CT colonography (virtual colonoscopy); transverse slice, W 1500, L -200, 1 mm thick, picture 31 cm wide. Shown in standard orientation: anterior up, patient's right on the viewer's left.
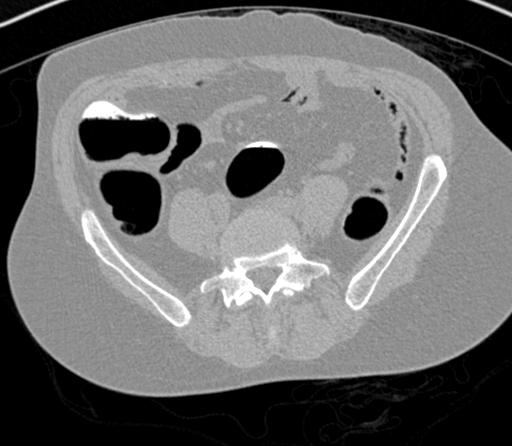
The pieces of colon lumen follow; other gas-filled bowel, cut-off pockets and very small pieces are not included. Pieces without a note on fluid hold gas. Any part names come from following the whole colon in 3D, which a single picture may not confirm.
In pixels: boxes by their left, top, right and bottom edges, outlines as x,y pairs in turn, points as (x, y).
Patient prone (lying on the front): fluid settles along the front wall.
The slice lies about 2 cm below the iliac crests. Colon lumen: 4 pieces.
| Part | Side | Place | Width | Content |
| --- | --- | --- | --- | --- |
| cecum | on the patient's right | (l=80, t=101, r=169, b=160) | 3.3 cm | fluid fills about 20%, tagged (690 HU), up to 12 mm deep, fluid at (l=83, t=101, r=156, b=120) |
| cecum near the ascending colon | on the patient's right | (l=101, t=171, r=160, b=233) | 3.0 cm | gas |
| sigmoid colon | near the midline | (l=227, t=142, r=283, b=196) | 2.5 cm | 10% of it is fluid, tagged bright, near 800 HU, up to 4 mm deep, fluid at (l=243, t=142, r=277, b=148) |
| junction of the sigmoid and descending colon | on the patient's left | (l=345, t=197, r=386, b=238) | 2.0 cm | gas |
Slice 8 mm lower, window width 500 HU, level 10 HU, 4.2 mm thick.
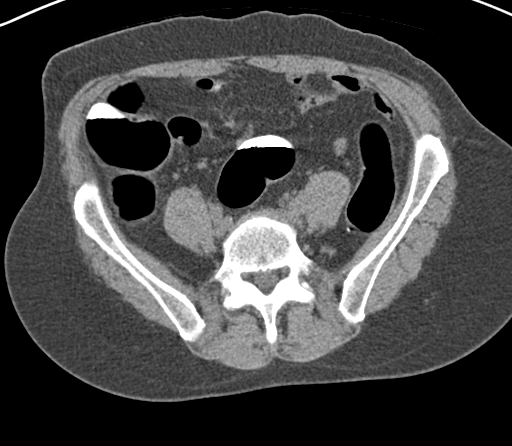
4 separate pieces of colon lumen.
| Part | Side | Place | Width | Content |
| --- | --- | --- | --- | --- |
| cecum | on the patient's right | (l=88, t=103, r=168, b=167) | 2.6 cm | 10% of it is fluid, tagged bright, near 700 HU, up to 11 mm deep, fluid at (l=88, t=103, r=122, b=120) |
| cecum near the ascending colon | on the patient's right | (l=115, t=176, r=152, b=217) | 2.0 cm | gas |
| sigmoid colon | near the midline | outline (264,136,278,137,290,146,292,158,289,167,276,177,263,172,260,175,263,186,250,201,240,205,227,203,220,194,225,167,242,143) | 2.5 cm | about 15% fluid, tagged bright, near 990 HU, up to 9 mm deep, fluid at (l=238, t=136, r=290, b=150) |
| junction of the sigmoid and descending colon | on the patient's left | outline (371,127,381,132,386,143,392,194,387,210,379,222,365,229,350,219,348,210,368,175,363,136) | 2.2 cm | gas |
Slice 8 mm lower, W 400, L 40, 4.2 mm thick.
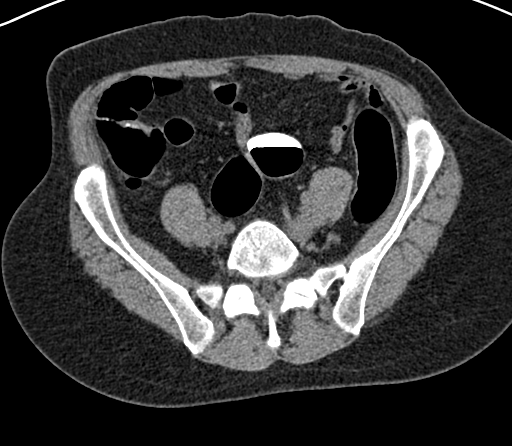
Colon lumen: 4 pieces.
| Part | Side | Place | Width | Content |
| --- | --- | --- | --- | --- |
| cecum | on the patient's right | outline (103,123,110,123,117,130,137,132,151,146,155,156,144,175,129,172,117,163,110,143,102,130,101,124) | 2.1 cm | gas |
| sigmoid colon | near the midline | (l=213, t=160, r=259, b=213) | 2.6 cm | gas |
| sigmoid colon | near the midline | (l=251, t=133, r=300, b=174) | 2.5 cm | about 35% fluid, contrast-tagged, about 980 HU, up to 10 mm deep, fluid at (l=251, t=133, r=299, b=149) |
| junction of the sigmoid and descending colon | on the patient's left | (l=353, t=112, r=394, b=218) | 2.2 cm | gas |